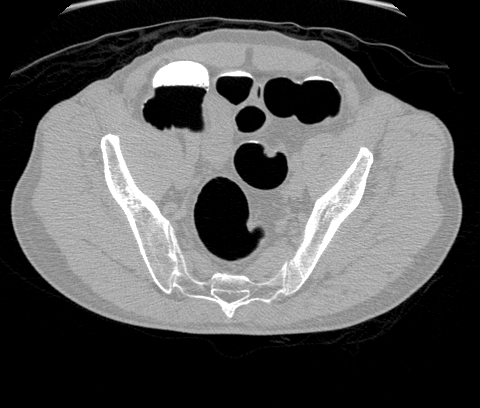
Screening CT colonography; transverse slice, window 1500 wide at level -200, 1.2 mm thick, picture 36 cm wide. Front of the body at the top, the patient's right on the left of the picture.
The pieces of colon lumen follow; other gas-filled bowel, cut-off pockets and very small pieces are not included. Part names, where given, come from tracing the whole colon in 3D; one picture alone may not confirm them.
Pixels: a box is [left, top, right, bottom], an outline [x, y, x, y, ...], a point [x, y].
The fluid lies against the front wall of the bowel, so the patient is prone.
Height: about 9 cm below the top of the iliac crests. 6 separate pieces of colon lumen.
1. Cecum, on the patient's right: [143, 61, 205, 129]; 3.7 cm wide; fluid fills about 35%, tagged bright, near 1160 HU, up to 21 mm deep, fluid at [154, 61, 204, 88].
2. Rectum near the sigmoid colon, near the midline: [194, 177, 261, 259]; 3.9 cm wide; no fluid.
3. Sigmoid colon, near the midline: [217, 71, 252, 104]; 2.2 cm wide; about 15% fluid, tagged bright, near 840 HU, up to 6 mm deep, fluid at [220, 71, 250, 78].
4. Sigmoid colon, near the midline: [234, 141, 287, 188]; 2.4 cm wide; gas-filled, no fluid.
5. Sigmoid colon, near the midline: [236, 107, 264, 131]; 1.8 cm wide; gas-filled, no fluid.
6. Sigmoid colon, on the patient's left: [264, 78, 339, 123]; 3.0 cm wide; gas-filled; some tagged residue lies along the wall.
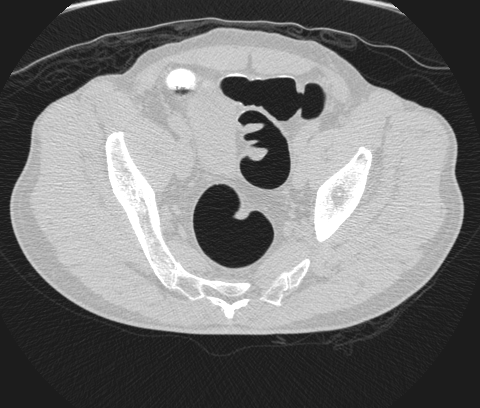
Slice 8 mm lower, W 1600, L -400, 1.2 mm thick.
Colon lumen: 4 pieces.
1. Cecum, on the patient's right: [178, 68, 191, 87]; 1.0 cm wide; filled with fluid, contrast-tagged, about 1200 HU.
2. Rectum near the sigmoid colon, near the midline: [194, 185, 273, 267]; 3.5 cm wide; filled with gas.
3. Sigmoid colon, on the patient's left: outline [230, 73, 259, 77, 262, 81, 289, 78, 294, 81, 295, 91, 303, 95, 306, 85, 315, 84, 323, 94, 322, 108, 316, 116, 309, 118, 302, 116, 302, 108, 299, 107, 287, 119, 278, 119, 262, 105, 245, 105, 225, 94, 221, 84]; 2.6 cm wide; no fluid.
4. Sigmoid colon, on the patient's left: outline [248, 111, 263, 115, 285, 139, 289, 171, 284, 181, 276, 187, 265, 188, 255, 185, 247, 180, 241, 171, 240, 164, 244, 158, 254, 162, 260, 161, 269, 151, 267, 147, 253, 145, 259, 141, 258, 139, 245, 138, 245, 135, 259, 131, 265, 126, 263, 122, 243, 124, 239, 121, 239, 118]; 2.3 cm wide; no fluid.
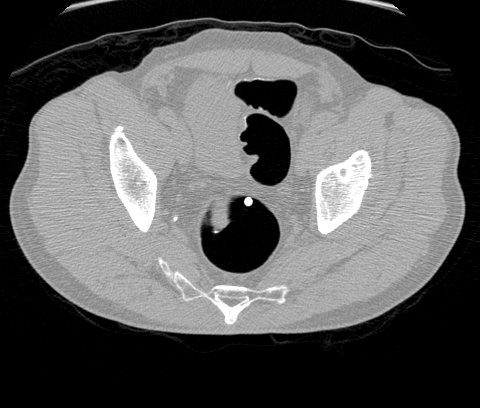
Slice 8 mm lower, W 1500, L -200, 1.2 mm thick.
3 separate pieces of colon lumen.
1. Rectum, near the midline: outline [241, 197, 244, 197, 246, 207, 253, 204, 253, 199, 261, 203, 276, 220, 279, 233, 274, 248, 261, 264, 238, 272, 213, 263, 204, 252, 201, 235, 204, 225, 211, 227, 213, 234, 222, 231, 232, 220, 229, 217, 231, 202]; 3.8 cm wide; gas-filled; some tagged residue lies along the wall.
2. Sigmoid colon, on the patient's left: [235, 77, 296, 116]; 2.4 cm wide; fluid fills about 5%, up to 4 mm deep, fluid at [242, 77, 258, 81].
3. Sigmoid colon, on the patient's left: [240, 114, 289, 184]; 2.7 cm wide; gas-filled, no fluid.